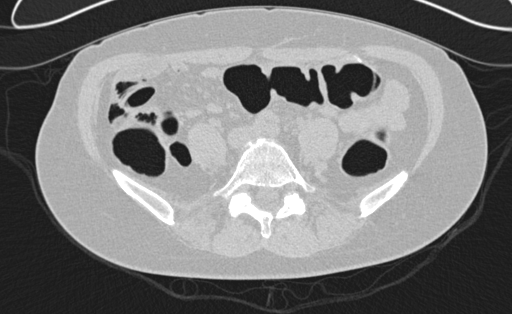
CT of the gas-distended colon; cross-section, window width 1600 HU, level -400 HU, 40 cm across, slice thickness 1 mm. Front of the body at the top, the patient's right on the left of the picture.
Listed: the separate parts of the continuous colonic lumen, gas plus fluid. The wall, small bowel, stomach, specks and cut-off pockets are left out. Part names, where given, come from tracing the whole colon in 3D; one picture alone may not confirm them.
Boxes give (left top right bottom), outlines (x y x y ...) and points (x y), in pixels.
The fluid lies against the anterior wall of the bowel, so the patient is prone.
Level: about 1 cm below the iliac crests. The open lumen of the colon shows in 5 places.
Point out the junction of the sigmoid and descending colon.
On the patient's left, (342 140 386 175), 2.5 cm wide, gas-filled, no fluid.
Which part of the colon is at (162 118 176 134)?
Cecum, 1.1 cm wide, gas only.
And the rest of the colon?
Cecum, on the patient's right, (113 129 164 175), 3.0 cm wide, filled with gas.
Transverse colon, near the midline, outline (283 60 292 61 306 81 311 79 311 69 316 72 317 87 322 97 320 103 312 100 304 105 291 101 271 87 267 104 258 111 251 112 224 83 226 70 241 65 258 67 269 80 272 70), 2.6 cm wide, about 5% fluid, untagged (40 HU), up to 6 mm deep, fluid at (276 60 295 67).
Transverse colon, on the patient's left, (322 57 372 107), 2.4 cm wide, 10% of it is fluid, untagged (80 HU), fluid at (334 57 361 72).
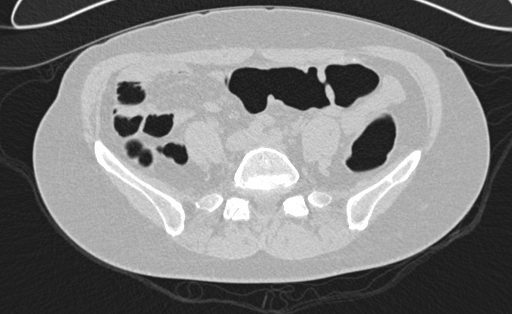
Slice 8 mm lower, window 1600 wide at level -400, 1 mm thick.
The open lumen of the colon shows in 4 places.
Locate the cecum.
On the patient's right, outline (131 142 138 143 140 145 140 149 143 152 148 151 151 160 147 165 140 161 139 155 132 156 128 153 129 152 127 145), 1.0 cm wide, no fluid.
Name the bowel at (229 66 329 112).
Transverse colon, 3.0 cm wide, filled with gas.
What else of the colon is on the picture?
Transverse colon, on the patient's left, (325 60 378 106), 3.0 cm wide, 10% of it is fluid, untagged (70 HU), up to 5 mm deep, fluid at (331 60 359 65).
Junction of the sigmoid and descending colon, on the patient's left, outline (386 117 389 117 393 123 394 137 385 159 381 164 371 168 352 169 348 166 347 161 352 156 354 142 369 125), 2.6 cm wide, gas-filled, no fluid.
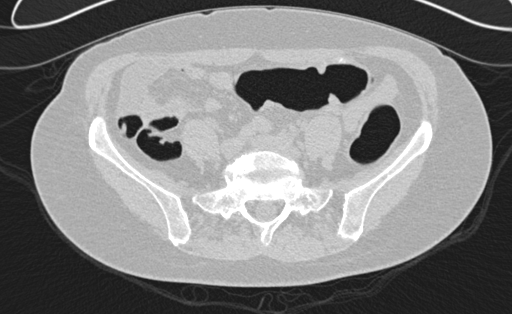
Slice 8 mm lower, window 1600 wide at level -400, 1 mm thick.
Colon lumen: 2 pieces.
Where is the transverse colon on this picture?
On the patient's left, (236 59 366 110), 3.3 cm wide, a little fluid, about 100 HU, up to 5 mm deep, fluid at (332 59 355 65).
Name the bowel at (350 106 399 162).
Junction of the sigmoid and descending colon, 2.5 cm wide, gas only.